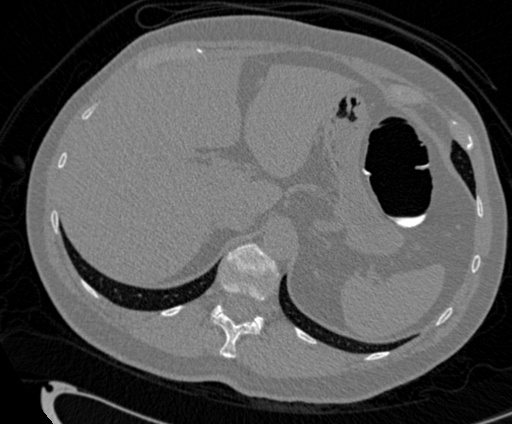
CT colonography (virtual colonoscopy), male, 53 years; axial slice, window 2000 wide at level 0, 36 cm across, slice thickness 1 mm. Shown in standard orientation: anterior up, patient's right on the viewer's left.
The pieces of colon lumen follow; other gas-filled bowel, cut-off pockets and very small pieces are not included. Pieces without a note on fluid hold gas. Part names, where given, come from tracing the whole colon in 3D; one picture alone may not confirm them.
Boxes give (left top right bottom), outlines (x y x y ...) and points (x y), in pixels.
Position: supine (lying on the back), as the fluid layers on the back side.
The slice lies about 15 cm above the iliac crests. One piece of colon lumen.
Splenic flexure, on the patient's left, at (365 118 431 227): 3.6 cm wide, fluid fills about 5%, contrast-tagged, about 1010 HU, up to 10 mm deep, fluid at (389 213 424 227).